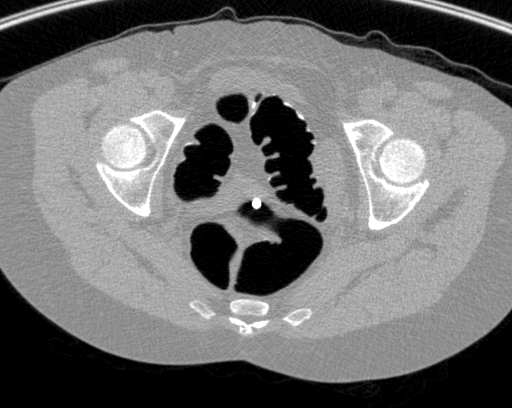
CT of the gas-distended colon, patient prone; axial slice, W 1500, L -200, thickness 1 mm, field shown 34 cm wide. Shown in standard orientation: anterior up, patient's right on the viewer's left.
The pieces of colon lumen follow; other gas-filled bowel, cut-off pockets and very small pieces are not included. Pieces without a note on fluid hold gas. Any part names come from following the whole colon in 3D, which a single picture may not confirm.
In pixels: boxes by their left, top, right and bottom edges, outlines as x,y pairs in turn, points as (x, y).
The slice lies about 11 cm below the iliac crests. 6 separate pieces of colon lumen.
1. Sigmoid colon, on the patient's right: outline (209,125,221,128,230,140,232,147,227,155,229,164,222,175,212,174,212,178,219,182,216,190,210,193,212,194,184,199,176,191,174,176,179,165,187,158,185,148,199,146,201,142,195,135); 2.5 cm wide.
2. Sigmoid colon near the rectum, on the patient's right: (l=191, t=223, r=236, b=288); 2.6 cm wide.
3. Sigmoid colon, near the midline: (l=217, t=95, r=247, b=121); 1.6 cm wide.
4. Rectum near the sigmoid colon, near the midline: outline (289,219,302,221,318,232,321,239,318,253,298,276,272,292,260,294,237,290,235,285,245,251,261,242,279,245,283,239,277,226,273,226); 3.1 cm wide.
5. Rectum, near the midline: outline (249,202,250,202,250,205,252,208,250,210,251,211,256,211,260,209,262,206,262,203,263,203,262,204,267,207,268,208,267,209,270,211,272,214,269,218,264,221,263,220,258,221,252,219,250,217,251,216,250,215,244,214,242,213,241,210,239,210,242,209,241,208,243,205); 0.8 cm wide; gas-filled; some tagged residue lies along the wall.
6. Sigmoid colon, near the midline: outline (270,97,278,98,283,106,290,108,304,122,304,131,312,136,309,140,312,149,306,157,311,168,308,178,314,179,313,190,321,190,320,205,325,209,321,220,317,219,317,213,310,215,294,202,278,196,278,191,288,187,286,183,275,186,271,183,281,172,268,172,265,166,268,160,279,158,280,153,274,151,266,155,262,149,271,142,271,137,265,135,258,144,251,129,252,117,262,101); 2.3 cm wide; gas-filled; some tagged residue lies along the wall.